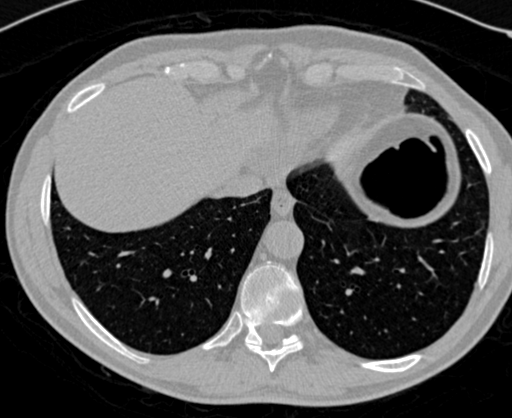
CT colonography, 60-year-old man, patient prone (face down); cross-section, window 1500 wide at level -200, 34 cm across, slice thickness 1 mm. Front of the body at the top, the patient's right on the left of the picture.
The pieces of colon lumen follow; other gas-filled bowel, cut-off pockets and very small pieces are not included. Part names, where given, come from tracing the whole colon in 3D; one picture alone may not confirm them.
Positions are pixels; a box gives two corners and an outline is an SVG path.
The slice lies about 22 cm above the iliac crests. The open lumen of the colon shows in one place.
1. Splenic flexure, on the patient's left: x1=361 y1=136 x2=446 y2=217; 4.5 cm wide; gas-filled, no fluid.